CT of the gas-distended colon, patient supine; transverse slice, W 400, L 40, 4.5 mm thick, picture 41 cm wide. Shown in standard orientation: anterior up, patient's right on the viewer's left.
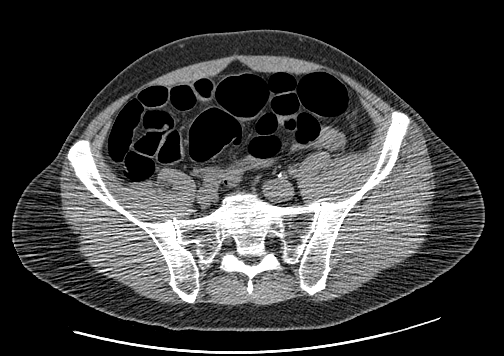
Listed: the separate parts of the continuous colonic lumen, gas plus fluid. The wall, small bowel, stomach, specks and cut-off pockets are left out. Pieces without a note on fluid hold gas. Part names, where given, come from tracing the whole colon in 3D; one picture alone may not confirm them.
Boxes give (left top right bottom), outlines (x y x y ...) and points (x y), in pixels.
The slice lies about 6 cm below the iliac crests. The open lumen of the colon shows in 3 places.
1. Colonic loop, on the patient's right: (190 109 240 159); 3.0 cm wide.
2. Colonic loop, near the midline: (216 75 267 115); 3.1 cm wide.
3. Colonic loop, on the patient's left: (298 73 345 114); 3.1 cm wide.
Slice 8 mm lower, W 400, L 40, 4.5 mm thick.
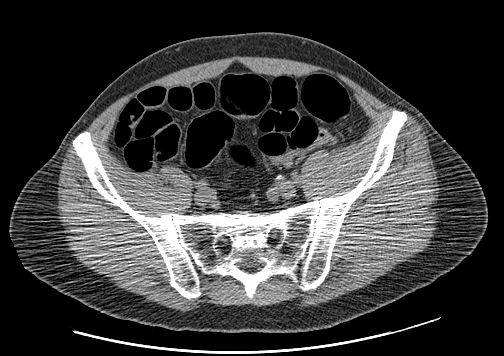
3 separate pieces of colon lumen.
1. Colonic loop, on the patient's right: (187 113 232 166); 2.9 cm wide.
2. Colonic loop, near the midline: (223 75 268 113); 2.7 cm wide.
3. Colonic loop, on the patient's left: (302 75 348 118); 3.1 cm wide.
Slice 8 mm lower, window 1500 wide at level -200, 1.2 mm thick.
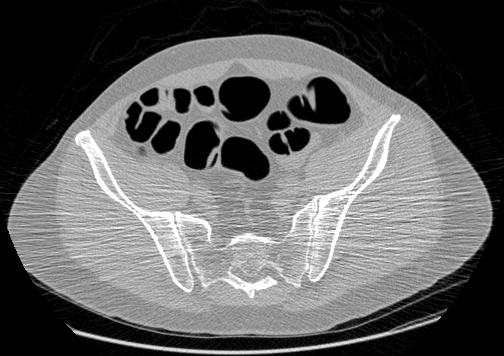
Colon lumen: 4 pieces.
1. Colonic loop, on the patient's right: (184 121 219 168); 2.3 cm wide.
2. Colonic loop, near the midline: (219 77 269 120); 3.4 cm wide.
3. Colonic loop, near the midline: (221 137 268 179); 2.6 cm wide.
4. Colonic loop, on the patient's left: outline (321 77 333 82 345 97 349 112 344 121 330 123 303 119 293 114 289 108 290 101 297 96 302 107 305 104 303 97 314 112 316 110 315 86 313 84 308 85 312 80); 2.5 cm wide.